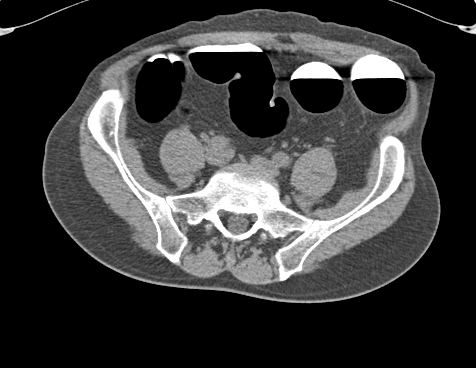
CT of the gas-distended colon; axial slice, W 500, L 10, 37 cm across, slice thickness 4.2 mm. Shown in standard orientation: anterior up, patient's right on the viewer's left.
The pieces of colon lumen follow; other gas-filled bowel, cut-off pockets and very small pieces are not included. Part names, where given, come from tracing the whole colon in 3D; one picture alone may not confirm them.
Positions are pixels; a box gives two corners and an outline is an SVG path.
The fluid lies against the anterior wall of the bowel, so the patient is prone.
Level: about 3 cm below the top of the iliac crests. Colon lumen: 4 pieces.
1. Colon, on the patient's right: x1=138 y1=55 x2=180 y2=119; 3.1 cm wide; fluid fills about 5%, tagged bright, near 660 HU, up to 5 mm deep, fluid at x1=149 y1=56 x2=158 y2=63 and x1=162 y1=56 x2=177 y2=62.
2. Colon, near the midline: outline M244 44L259 48L269 63L273 81L267 106L274 108L277 99L285 104L279 128L267 134H251L233 119L230 86L243 78L239 70L217 82L201 75L191 59L192 50L196 48Z; 2.9 cm wide; fluid fills about 10%, tagged bright, near 830 HU, up to 8 mm deep, fluid at x1=192 y1=44 x2=262 y2=53.
3. Colon, on the patient's left: x1=291 y1=62 x2=340 y2=111; 3.6 cm wide; 35% of it is fluid, tagged bright, near 950 HU, up to 15 mm deep, fluid at x1=292 y1=62 x2=340 y2=80.
4. Colon, on the patient's left: x1=352 y1=55 x2=404 y2=111; 3.8 cm wide; fluid fills about 45%, tagged bright, near 960 HU, up to 20 mm deep, fluid at x1=352 y1=55 x2=403 y2=80.